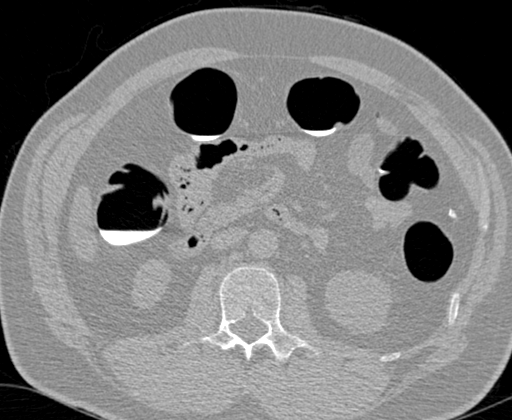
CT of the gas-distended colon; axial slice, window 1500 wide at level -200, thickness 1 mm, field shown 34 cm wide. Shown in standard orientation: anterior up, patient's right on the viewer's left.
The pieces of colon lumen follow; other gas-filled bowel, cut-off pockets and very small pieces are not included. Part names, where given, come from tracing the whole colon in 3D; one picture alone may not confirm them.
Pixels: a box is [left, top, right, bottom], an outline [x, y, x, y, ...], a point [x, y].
Patient supine (lying on the back): fluid settles along the posterior wall.
Height: about 7 cm above the iliac crests. 5 separate pieces of colon lumen.
| Part | Side | Place | Width | Content |
| --- | --- | --- | --- | --- |
| ascending colon | on the patient's right | [97, 164, 167, 244] | 3.6 cm | about 20% fluid, tagged (1030 HU), up to 12 mm deep, fluid at [101, 227, 158, 244] |
| transverse colon near the right colic (hepatic) flexure | on the patient's right | [171, 68, 236, 140] | 4.1 cm | about 5% fluid, contrast-tagged, about 1090 HU, up to 5 mm deep, fluid at [192, 134, 217, 140] |
| transverse colon | on the patient's left | [287, 77, 359, 135] | 3.4 cm | 5% of it is fluid, contrast-tagged, about 1070 HU, up to 6 mm deep, fluid at [304, 127, 335, 135] |
| transverse colon | on the patient's left | outline [407, 138, 416, 141, 421, 147, 418, 159, 426, 156, 433, 161, 438, 174, 437, 180, 430, 187, 421, 186, 412, 180, 402, 197, 389, 199, 383, 195, 379, 182, 380, 178, 389, 174, 390, 171, 381, 166] | 2.1 cm | no fluid |
| descending colon | on the patient's left | [404, 222, 452, 280] | 3.1 cm | no fluid |